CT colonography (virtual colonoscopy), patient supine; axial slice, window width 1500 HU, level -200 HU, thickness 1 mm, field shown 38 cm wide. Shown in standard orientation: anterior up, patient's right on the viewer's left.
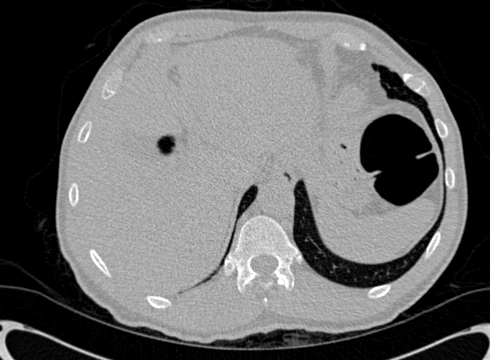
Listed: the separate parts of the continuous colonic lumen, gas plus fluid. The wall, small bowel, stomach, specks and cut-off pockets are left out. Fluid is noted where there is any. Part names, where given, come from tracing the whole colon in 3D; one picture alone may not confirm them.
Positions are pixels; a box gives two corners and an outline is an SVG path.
Level: about 16 cm above the iliac crests. The open lumen of the colon shows in 2 places.
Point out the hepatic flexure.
On the patient's right, x1=159 y1=137 x2=173 y2=152, 0.9 cm wide.
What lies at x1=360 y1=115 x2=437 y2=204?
Left colic (splenic) flexure, 4.3 cm wide.